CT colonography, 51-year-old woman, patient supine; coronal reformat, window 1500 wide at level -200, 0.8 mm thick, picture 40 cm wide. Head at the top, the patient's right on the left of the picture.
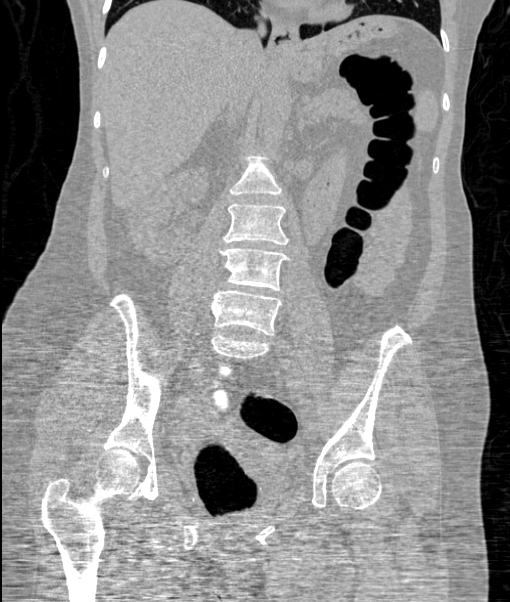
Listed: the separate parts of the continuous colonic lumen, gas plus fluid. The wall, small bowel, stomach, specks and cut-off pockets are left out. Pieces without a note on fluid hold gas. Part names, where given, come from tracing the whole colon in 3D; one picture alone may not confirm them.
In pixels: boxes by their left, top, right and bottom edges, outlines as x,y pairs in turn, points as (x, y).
6 separate pieces of colon lumen.
| Part | Side | Place | Width | Content |
| --- | --- | --- | --- | --- |
| loop of colon | - | (l=194, t=445, r=256, b=515) | 3.8 cm | gas |
| loop of colon | on the patient's right | (l=214, t=391, r=226, b=407) | 0.9 cm | fluid-filled, almost no gas, contrast-tagged, about 860 HU |
| loop of colon | near the midline | (l=241, t=396, r=296, b=442) | 2.8 cm | gas |
| loop of colon | on the patient's left | (l=325, t=228, r=361, b=287) | 2.3 cm | gas |
| loop of colon | on the patient's left | outline (354,54,370,59,388,57,411,80,406,92,413,101,407,111,413,129,405,141,411,156,403,167,404,178,387,202,376,209,358,202,357,188,363,180,372,181,364,174,366,164,374,160,368,153,370,142,391,139,376,135,374,123,390,116,373,117,370,110,374,104,363,103,356,88,340,74,341,63) | 3.6 cm | gas |
| loop of colon | on the patient's left | (l=346, t=207, r=370, b=229) | 1.4 cm | gas |